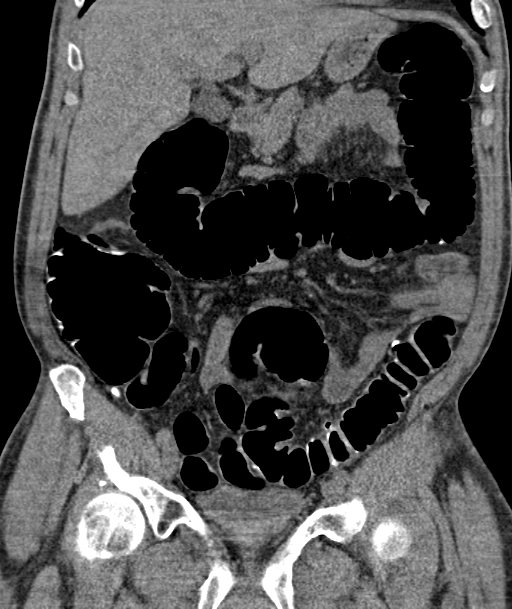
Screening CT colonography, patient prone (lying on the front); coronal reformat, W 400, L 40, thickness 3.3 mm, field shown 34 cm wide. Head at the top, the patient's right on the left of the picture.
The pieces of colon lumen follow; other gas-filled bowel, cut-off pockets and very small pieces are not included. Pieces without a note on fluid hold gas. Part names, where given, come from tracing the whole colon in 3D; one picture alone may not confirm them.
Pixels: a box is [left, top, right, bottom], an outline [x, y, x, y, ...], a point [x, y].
12 separate pieces of colon lumen.
| Part | Side | Place | Width | Content |
| --- | --- | --- | --- | --- |
| cecum | on the patient's right | [49, 243, 168, 383] | 5.6 cm | a little fluid, fluid at [98, 249, 127, 256] |
| transverse colon near the left colic (splenic) flexure | across the midline | outline [422, 26, 451, 33, 470, 65, 468, 93, 455, 100, 468, 109, 470, 157, 464, 168, 471, 169, 473, 184, 471, 219, 460, 233, 447, 240, 433, 227, 437, 240, 424, 234, 409, 247, 387, 245, 383, 254, 370, 247, 369, 256, 358, 257, 344, 250, 350, 234, 334, 245, 332, 228, 327, 240, 321, 230, 312, 242, 295, 230, 292, 253, 279, 254, 266, 242, 263, 259, 254, 256, 244, 271, 229, 266, 227, 274, 214, 277, 184, 274, 182, 263, 175, 268, 165, 257, 168, 250, 159, 253, 150, 247, 151, 237, 141, 239, 132, 224, 139, 192, 135, 176, 149, 174, 139, 168, 141, 159, 156, 141, 166, 145, 165, 134, 196, 120, 195, 134, 214, 128, 225, 137, 217, 183, 207, 192, 199, 184, 183, 184, 167, 193, 195, 197, 192, 219, 199, 232, 205, 228, 204, 211, 216, 200, 236, 193, 245, 199, 249, 187, 269, 193, 273, 182, 290, 188, 290, 213, 296, 217, 296, 184, 312, 176, 325, 179, 332, 205, 336, 185, 345, 184, 352, 197, 358, 179, 385, 185, 387, 204, 407, 193, 431, 225, 432, 200, 419, 193, 406, 162, 416, 144, 407, 142, 399, 119, 403, 103, 415, 101, 402, 89, 403, 77, 419, 70, 407, 69, 411, 57, 397, 69, 388, 69, 380, 58, 390, 39, 407, 38] | 4.2 cm | gas |
| cecum near the ascending colon | on the patient's right | [156, 269, 168, 288] | 0.6 cm | gas |
| sigmoid colon | near the midline | [235, 308, 326, 380] | 3.7 cm | gas |
| sigmoid colon | near the midline | outline [261, 402, 272, 405, 270, 412, 275, 421, 290, 421, 285, 428, 290, 435, 275, 439, 271, 446, 273, 452, 277, 454, 285, 450, 285, 455, 290, 456, 294, 451, 303, 451, 308, 476, 294, 487, 286, 482, 284, 471, 278, 479, 269, 479, 244, 447, 246, 434, 264, 433, 269, 429, 270, 421, 264, 421, 257, 426, 250, 426, 248, 423, 249, 410] | 1.7 cm | gas |
| sigmoid colon | on the patient's left | [310, 442, 327, 471] | 1.0 cm | gas |
| sigmoid colon | on the patient's left | [331, 433, 345, 458] | 0.6 cm | gas-filled; some tagged residue lies along the wall |
| sigmoid colon | on the patient's left | outline [375, 381, 388, 386, 393, 384, 396, 387, 394, 391, 400, 408, 393, 410, 395, 416, 393, 420, 386, 421, 383, 426, 377, 426, 378, 430, 373, 438, 363, 442, 363, 447, 357, 449, 342, 424, 347, 421, 346, 413, 349, 410, 358, 410, 360, 399, 371, 394, 370, 389] | 2.1 cm | gas |
| sigmoid colon | on the patient's left | [388, 364, 414, 386] | 0.5 cm | gas |
| sigmoid colon | on the patient's left | outline [403, 345, 407, 345, 416, 355, 420, 362, 423, 364, 425, 368, 424, 373, 417, 373, 408, 363, 404, 362, 400, 357, 399, 349, 396, 348, 396, 346] | 0.8 cm | gas |
| sigmoid colon | on the patient's left | outline [424, 323, 427, 323, 426, 329, 429, 333, 433, 334, 438, 339, 443, 340, 448, 351, 447, 356, 437, 365, 434, 365, 416, 338, 420, 328, 423, 326] | 1.4 cm | gas |
| sigmoid colon | on the patient's left | [438, 319, 453, 332] | 0.5 cm | gas |